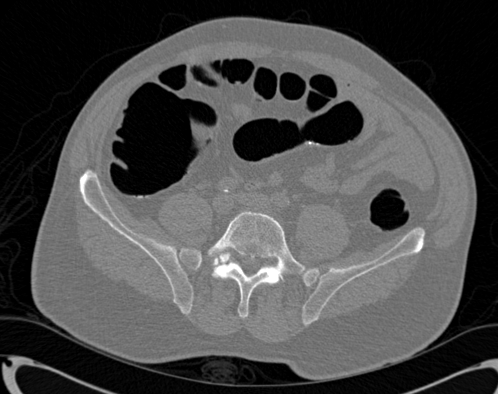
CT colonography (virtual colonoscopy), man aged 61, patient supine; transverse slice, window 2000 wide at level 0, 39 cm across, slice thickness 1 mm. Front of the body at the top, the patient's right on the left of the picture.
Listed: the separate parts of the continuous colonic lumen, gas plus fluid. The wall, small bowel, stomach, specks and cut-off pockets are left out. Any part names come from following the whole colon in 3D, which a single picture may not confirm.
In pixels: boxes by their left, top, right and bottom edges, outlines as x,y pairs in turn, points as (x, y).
Height: about 3 cm below the top of the iliac crests. The open lumen of the colon shows in 3 places.
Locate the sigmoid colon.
On the patient's left, outline (347,101,353,104,362,118,359,132,351,139,326,144,305,138,292,147,257,160,245,159,235,150,234,136,248,122,274,119,279,123,286,120,294,123,300,131,310,120), 3.0 cm wide, filled with gas.
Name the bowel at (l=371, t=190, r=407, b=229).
Junction of the sigmoid and descending colon, 2.5 cm wide, gas-filled, no fluid.
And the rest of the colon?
Cecum near the ascending colon, on the patient's right, outline (146,83,158,85,179,99,207,105,215,120,208,124,188,117,192,147,196,150,178,180,152,193,131,194,120,190,113,181,113,163,124,170,129,168,114,154,113,143,124,142,116,132,123,125,124,110,131,96), 5.3 cm wide, gas-filled, no fluid.